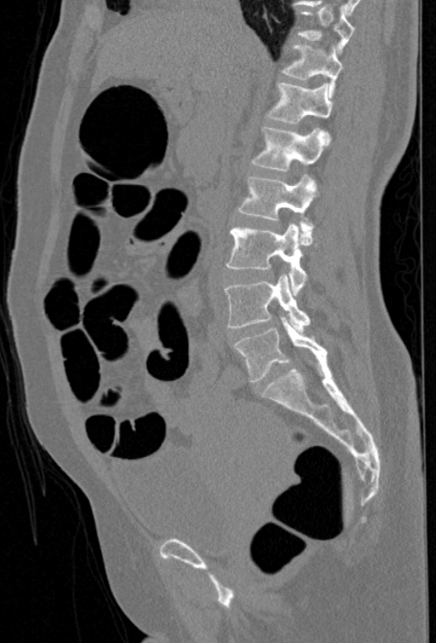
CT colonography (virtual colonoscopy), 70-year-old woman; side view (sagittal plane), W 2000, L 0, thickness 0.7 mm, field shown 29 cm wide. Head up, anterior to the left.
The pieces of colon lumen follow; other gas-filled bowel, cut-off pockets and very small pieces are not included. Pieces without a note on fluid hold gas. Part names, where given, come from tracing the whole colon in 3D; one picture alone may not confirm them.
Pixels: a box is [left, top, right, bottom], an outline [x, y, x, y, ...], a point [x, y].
Patient supine (face up): fluid settles along the posterior wall.
The plane lies 1 cm right of the midline. 3 separate pieces of colon lumen.
Transverse colon near the right colic (hepatic) flexure at [80, 86, 167, 180]: 5.4 cm wide. Rectum at [251, 523, 304, 572]: 2.7 cm wide. Rectum near the sigmoid colon at [273, 446, 353, 539]: 3.9 cm wide, fluid fills about 10%, near 120 HU, up to 9 mm deep, fluid at [340, 476, 353, 530].